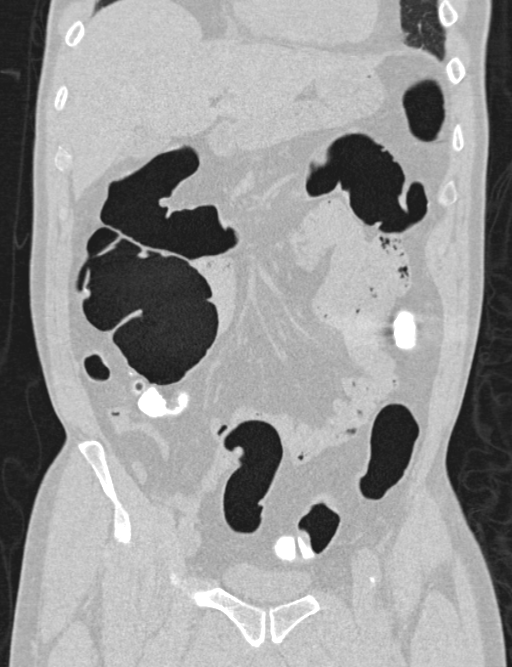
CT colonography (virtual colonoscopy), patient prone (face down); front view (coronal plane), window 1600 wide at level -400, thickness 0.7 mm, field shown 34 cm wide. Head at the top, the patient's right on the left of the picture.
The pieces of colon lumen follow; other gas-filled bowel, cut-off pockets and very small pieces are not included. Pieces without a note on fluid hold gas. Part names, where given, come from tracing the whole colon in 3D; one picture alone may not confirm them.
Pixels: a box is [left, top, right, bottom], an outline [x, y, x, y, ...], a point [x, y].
The open lumen of the colon shows in 8 places.
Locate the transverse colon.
On the patient's right, outline [185, 148, 195, 154, 197, 167, 177, 182, 168, 196, 160, 197, 157, 204, 166, 208, 165, 219, 175, 211, 213, 207, 222, 229, 233, 231, 235, 243, 223, 252, 188, 258, 173, 250, 141, 243, 101, 219, 112, 182, 136, 173, 160, 154], 3.4 cm wide; on the patient's left, outline [350, 135, 368, 137, 399, 166, 403, 181, 396, 198, 405, 213, 411, 185, 422, 186, 426, 203, 420, 219, 400, 231, 380, 229, 381, 220, 368, 224, 355, 213, 350, 191, 343, 189, 340, 180, 331, 190, 311, 195, 307, 190, 311, 174, 330, 161, 333, 143], 3.5 cm wide; left colic (splenic) flexure running into the transverse colon, on the patient's left, [404, 81, 443, 140], 2.4 cm wide.
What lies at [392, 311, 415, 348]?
Descending colon, 1.4 cm wide, filled with fluid, contrast-tagged, about 2880 HU.
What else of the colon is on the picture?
Stretch from the ascending colon to the cecum, on the patient's right, outline [104, 227, 117, 235, 93, 258, 115, 249, 125, 239, 139, 248, 135, 255, 139, 259, 148, 258, 151, 251, 161, 258, 175, 256, 186, 261, 204, 278, 210, 290, 205, 300, 216, 312, 214, 338, 198, 361, 174, 382, 150, 382, 130, 365, 115, 343, 114, 334, 120, 327, 134, 318, 142, 319, 142, 308, 128, 312, 107, 329, 100, 329, 87, 319, 83, 305, 91, 295, 88, 266, 80, 289, 78, 281, 89, 259, 89, 239], 4.8 cm wide.
Sigmoid colon, near the midline, [224, 420, 281, 531], 2.5 cm wide.
Sigmoid colon, on the patient's left, outline [317, 504, 323, 504, 338, 516, 335, 530, 326, 545, 321, 551, 314, 551, 309, 558, 304, 558, 297, 548, 293, 558, 281, 557, 275, 548, 280, 538, 290, 537, 295, 541, 298, 538, 313, 549, 310, 533, 304, 527, 300, 527, 299, 522], 2.0 cm wide, fluid fills about 35%, tagged (920 HU), fluid at [275, 537, 313, 558].
Sigmoid colon, on the patient's left, outline [390, 405, 407, 409, 417, 425, 417, 435, 399, 478, 380, 497, 368, 497, 362, 492, 360, 484, 368, 472, 372, 455, 372, 431, 378, 414], 2.8 cm wide.